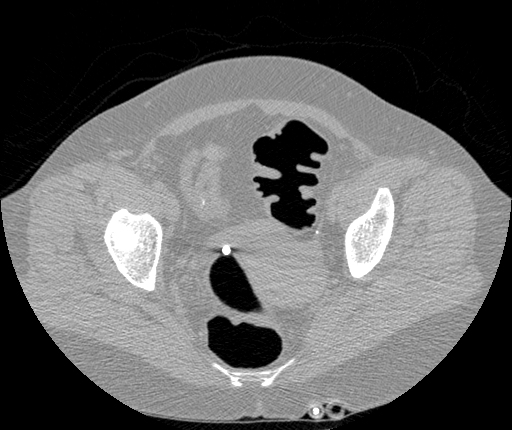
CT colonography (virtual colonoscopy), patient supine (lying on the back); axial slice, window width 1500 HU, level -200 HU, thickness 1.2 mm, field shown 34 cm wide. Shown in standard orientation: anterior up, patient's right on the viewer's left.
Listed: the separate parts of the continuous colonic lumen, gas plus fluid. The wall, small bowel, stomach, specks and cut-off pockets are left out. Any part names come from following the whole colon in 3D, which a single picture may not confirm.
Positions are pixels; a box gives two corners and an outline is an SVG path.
Level: about 11 cm below the iliac crests. 3 separate pieces of colon lumen.
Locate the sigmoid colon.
Near the midline, outline M290 121L304 124L325 142L327 148L324 153L312 151L309 154L312 161L319 163L318 167L295 165L298 172L312 174L317 181L297 187L303 200L315 201L305 210L314 219L310 225L300 228L286 224L272 214L271 205L280 197L276 193L264 196L258 189L260 183L254 180L256 177L276 180L282 176L277 168L255 160L257 155L253 146L262 137L275 139Z, 2.4 cm wide, filled with gas.
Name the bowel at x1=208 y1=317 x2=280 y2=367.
Rectosigmoid region, 2.8 cm wide, no fluid.
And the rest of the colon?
Rectum, near the midline, outline M230 256L242 271L259 306L250 310H240L227 304L214 291L210 277L211 268L219 258H229Z, 2.2 cm wide, filled with gas.